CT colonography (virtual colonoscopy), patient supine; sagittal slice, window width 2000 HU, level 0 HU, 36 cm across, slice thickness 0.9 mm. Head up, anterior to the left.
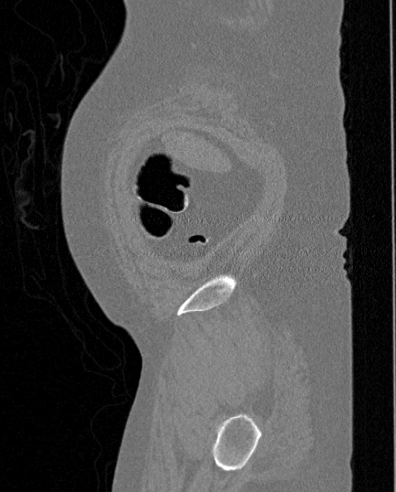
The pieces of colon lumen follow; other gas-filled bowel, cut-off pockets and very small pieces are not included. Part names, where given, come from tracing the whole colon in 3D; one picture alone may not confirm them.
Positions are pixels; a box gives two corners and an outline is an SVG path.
The plane lies 16 cm right of the midline. 2 separate pieces of colon lumen.
Hepatic flexure running into the ascending colon at outline M156 154L167 158L170 164L169 170L187 181L186 187L181 183L175 185L177 190L187 196L188 203L180 210H170L162 204L145 200L138 192L141 169L148 159Z: 3.3 cm wide, a little fluid, tagged bright, near 440 HU, up to 5 mm deep, fluid at x1=183 y1=195 x2=188 y2=206. Hepatic flexure running into the ascending colon at x1=140 y1=205 x2=171 y2=235: 2.2 cm wide, gas only.